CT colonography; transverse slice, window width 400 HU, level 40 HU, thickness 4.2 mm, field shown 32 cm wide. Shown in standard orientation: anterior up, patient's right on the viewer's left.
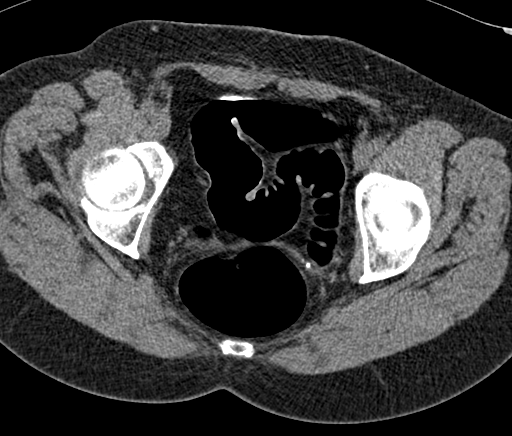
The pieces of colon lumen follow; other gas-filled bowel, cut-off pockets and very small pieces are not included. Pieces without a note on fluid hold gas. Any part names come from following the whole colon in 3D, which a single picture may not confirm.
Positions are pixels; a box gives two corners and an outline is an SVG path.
The fluid lies against the anterior wall of the bowel, so the patient is prone (lying on the front).
Height: about 12 cm below the top of the iliac crests. 4 separate pieces of colon lumen.
1. Rectum near the sigmoid colon, across the midline: x1=181 y1=250 x2=303 y2=334; 4.4 cm wide.
2. Sigmoid colon, near the midline: outline M222 96L255 97L256 102L315 112L331 129L327 137L274 148L245 130L236 114L230 116L237 140L260 163L257 182L243 194L246 203L253 202L261 190L268 199L271 188L276 194L280 191L278 185L288 188L279 165L293 153L309 151L319 157L331 151L341 166L340 185L317 194L314 180L306 185L299 172L293 174L295 217L288 228L274 236L248 235L219 223L210 205L213 178L197 158L193 124Z; 3.0 cm wide; a little fluid, tagged bright, near 280 HU, up to 4 mm deep, fluid at x1=219 y1=96 x2=255 y2=101.
3. Sigmoid colon, on the patient's left: x1=310 y1=245 x2=328 y2=260; 0.6 cm wide.
4. Sigmoid colon, on the patient's left: x1=316 y1=199 x2=337 y2=211; 0.6 cm wide.